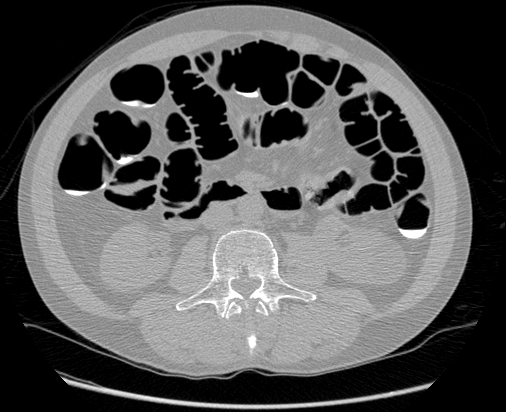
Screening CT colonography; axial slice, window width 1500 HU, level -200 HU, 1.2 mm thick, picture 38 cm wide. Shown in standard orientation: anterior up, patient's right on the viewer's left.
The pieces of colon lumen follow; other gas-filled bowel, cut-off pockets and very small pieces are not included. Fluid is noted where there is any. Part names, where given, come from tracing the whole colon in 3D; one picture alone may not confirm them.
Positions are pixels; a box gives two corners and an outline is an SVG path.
Patient supine: fluid settles along the posterior wall.
Height: about 4 cm above the top of the iliac crests. Colon lumen: 5 pieces.
Ascending colon near the hepatic flexure, on the patient's right, at x1=58 y1=137 x2=111 y2=189: 3.0 cm wide, gas, with bright residue at its wall. Hepatic flexure, on the patient's right, at outline M104 111H107L109 115L118 111L123 113L137 128L143 122L149 126L148 142L140 151L119 154L120 159L129 157L130 160L127 162H118L94 130V127L99 125V122L95 121V116Z: 2.6 cm wide, fluid fills about 5%, tagged bright, near 1280 HU, up to 5 mm deep, fluid at x1=118 y1=157 x2=130 y2=163. Transverse colon, on the patient's right, at x1=111 y1=65 x2=163 y2=107: 3.0 cm wide, fluid fills about 10%, tagged bright, near 630 HU, up to 7 mm deep, fluid at x1=123 y1=99 x2=153 y2=107. Transverse colon, near the midline, at x1=218 y1=40 x2=298 y2=104: 3.7 cm wide, a little fluid, tagged (1210 HU), fluid at x1=240 y1=88 x2=258 y2=97. Descending colon, on the patient's left, at x1=398 y1=194 x2=428 y2=238: 2.0 cm wide, about 25% fluid, contrast-tagged, about 1180 HU, up to 10 mm deep, fluid at x1=400 y1=226 x2=426 y2=238.